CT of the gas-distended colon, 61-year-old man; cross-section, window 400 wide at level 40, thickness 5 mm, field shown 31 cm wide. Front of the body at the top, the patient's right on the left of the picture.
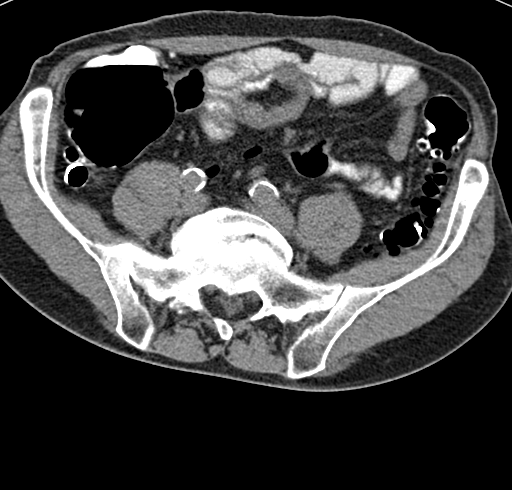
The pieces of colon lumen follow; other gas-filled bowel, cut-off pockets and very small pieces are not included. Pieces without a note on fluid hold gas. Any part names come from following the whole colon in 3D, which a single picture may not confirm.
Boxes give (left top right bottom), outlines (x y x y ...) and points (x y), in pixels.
Position: prone, as the fluid layers on the front side.
Level: about 5 cm below the top of the iliac crests. Colon lumen: 5 pieces.
| Part | Side | Place | Width | Content |
| --- | --- | --- | --- | --- |
| cecum near the ascending colon | on the patient's right | (67 47 172 164) | 4.9 cm | 10% of it is fluid, tagged (910 HU), up to 13 mm deep, fluid at (88 47 157 68) |
| ascending colon | on the patient's right | (68 168 86 184) | 1.0 cm | gas, with bright residue at its wall |
| sigmoid-descending junction | on the patient's left | outline (406 220 410 221 411 226 416 232 415 239 410 244 404 245 400 242 388 241 384 239 385 233 388 233 389 236 392 238 399 230 398 225) | 1.1 cm | gas, with bright residue at its wall |
| sigmoid-descending junction | on the patient's left | (423 200 437 213) | 0.7 cm | gas |
| sigmoid colon | on the patient's left | (426 98 466 145) | 1.7 cm | gas, with bright residue at its wall |
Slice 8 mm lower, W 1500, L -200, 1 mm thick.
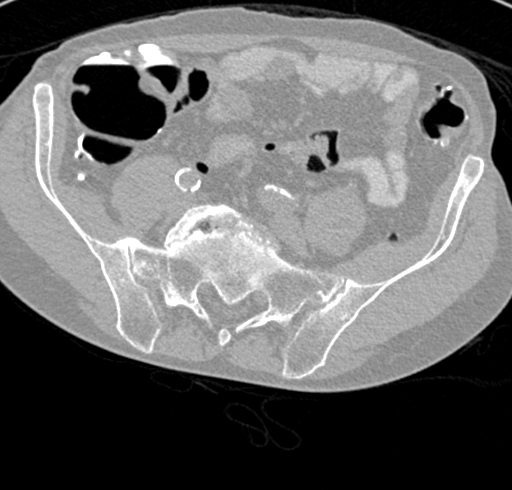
Colon lumen: 4 pieces.
| Part | Side | Place | Width | Content |
| --- | --- | --- | --- | --- |
| cecum near the ascending colon | on the patient's right | (72 52 165 139) | 3.4 cm | about 10% fluid, contrast-tagged, about 840 HU, up to 9 mm deep, fluid at (81 52 133 66) |
| ascending colon near the cecum | on the patient's right | outline (86 137 95 138 114 145 128 147 130 149 129 152 121 159 108 163 103 160 96 159 83 146 83 141) | 1.2 cm | gas, with bright residue at its wall |
| cecum | on the patient's right | outline (148 44 157 46 163 53 169 55 176 63 174 66 177 71 176 81 171 91 169 91 161 80 149 70 148 66 142 65 144 62 144 46) | 1.5 cm | fluid fills about 55%, contrast-tagged, about 1020 HU, up to 15 mm deep, fluid at (142 44 176 67) |
| sigmoid colon | on the patient's left | outline (447 92 450 92 447 98 448 101 461 109 462 119 457 125 449 125 445 123 436 124 435 125 439 135 433 137 426 130 423 119 438 101 445 97) | 1.3 cm | gas, with bright residue at its wall |
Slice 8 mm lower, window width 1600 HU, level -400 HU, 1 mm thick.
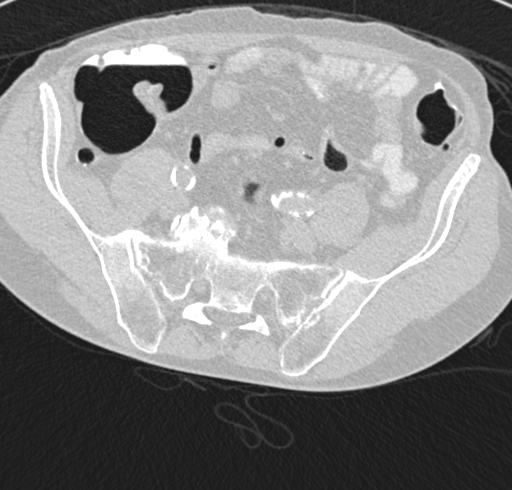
Colon lumen: 3 pieces.
| Part | Side | Place | Width | Content |
| --- | --- | --- | --- | --- |
| cecum near the ascending colon | on the patient's right | outline (147 45 160 45 183 58 190 74 189 94 181 105 168 110 161 97 163 84 138 80 131 88 132 95 153 117 154 125 144 140 130 149 105 151 83 129 84 102 75 93 76 76 82 63 94 55 110 51 127 55) | 3.7 cm | 20% of it is fluid, contrast-tagged, about 990 HU, up to 15 mm deep, fluid at (82 45 187 68) |
| ascending colon | on the patient's right | (79 149 92 161) | 0.7 cm | gas |
| sigmoid colon | on the patient's left | (417 90 454 144) | 1.9 cm | gas |